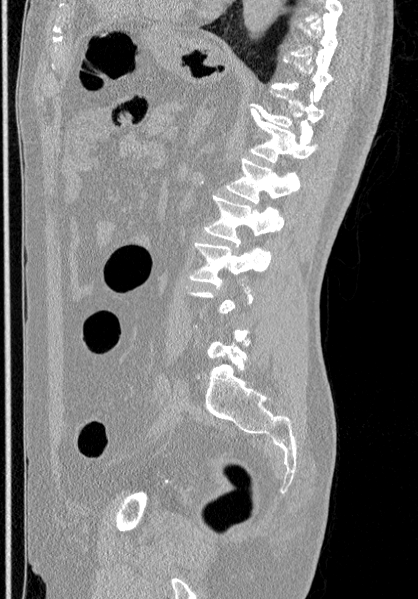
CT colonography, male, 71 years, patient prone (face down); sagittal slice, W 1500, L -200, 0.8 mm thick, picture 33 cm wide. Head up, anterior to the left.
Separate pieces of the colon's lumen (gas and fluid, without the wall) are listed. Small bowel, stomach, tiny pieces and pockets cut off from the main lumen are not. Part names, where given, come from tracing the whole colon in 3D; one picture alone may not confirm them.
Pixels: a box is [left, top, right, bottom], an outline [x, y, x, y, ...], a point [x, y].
The plane lies 3 cm left of the midline. 6 separate pieces of colon lumen.
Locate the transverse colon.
[80, 71, 102, 89], 1.1 cm wide, filled with gas; [86, 32, 136, 79], 3.0 cm wide, gas-filled, no fluid.
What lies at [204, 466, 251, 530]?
Rectum near the sigmoid colon, 2.3 cm wide, gas only.
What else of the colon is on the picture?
Sigmoid colon, [78, 422, 106, 456], 2.1 cm wide, filled with gas.
Sigmoid colon, [84, 311, 120, 352], 2.8 cm wide, gas only.
Sigmoid colon, [104, 245, 151, 292], 3.2 cm wide, gas only.